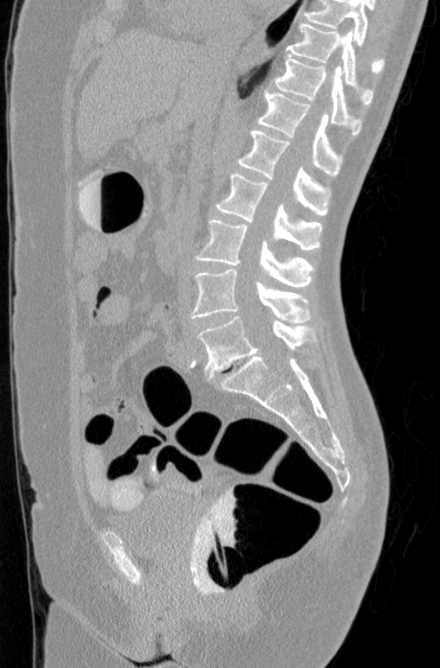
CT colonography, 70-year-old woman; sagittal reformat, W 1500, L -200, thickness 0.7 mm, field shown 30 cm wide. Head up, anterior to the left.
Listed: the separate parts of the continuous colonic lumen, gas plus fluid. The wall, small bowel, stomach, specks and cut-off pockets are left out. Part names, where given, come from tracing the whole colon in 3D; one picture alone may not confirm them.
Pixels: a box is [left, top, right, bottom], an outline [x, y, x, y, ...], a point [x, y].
Patient prone: fluid settles along the front wall.
The plane lies in the midline. 6 separate pieces of colon lumen.
Transverse colon at [76, 171, 142, 232]: 3.6 cm wide, fluid fills about 40%, tagged (210 HU), up to 19 mm deep, fluid at [76, 171, 103, 230]. Sigmoid colon at [144, 367, 190, 425]: 2.8 cm wide, gas only. Sigmoid colon at [177, 413, 220, 453]: 2.3 cm wide, gas-filled, no fluid. Rectum at outline [247, 484, 263, 486, 308, 505, 317, 511, 319, 521, 298, 550, 243, 573, 232, 586, 223, 586, 213, 579, 208, 562, 212, 553, 216, 569, 228, 585, 227, 546, 202, 531, 198, 522, 224, 492]: 5.2 cm wide, fluid fills about 20%, tagged bright, near 280 HU, up to 28 mm deep, fluid at [198, 490, 238, 546]. Sigmoid colon near the rectum at [216, 419, 285, 472]: 3.3 cm wide, no fluid. Upper rectum or lowest sigmoid colon at outline [294, 443, 302, 448, 327, 478, 331, 486, 331, 493, 327, 499, 312, 500, 281, 487, 274, 481, 277, 467]: 2.5 cm wide, gas-filled, no fluid.